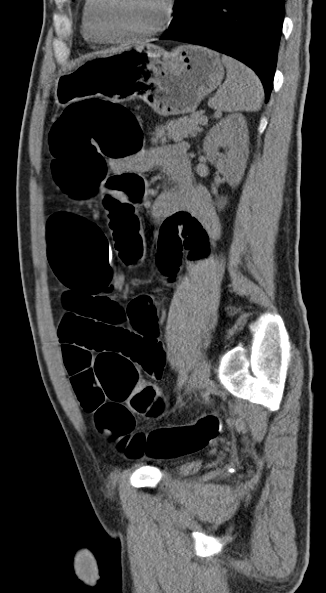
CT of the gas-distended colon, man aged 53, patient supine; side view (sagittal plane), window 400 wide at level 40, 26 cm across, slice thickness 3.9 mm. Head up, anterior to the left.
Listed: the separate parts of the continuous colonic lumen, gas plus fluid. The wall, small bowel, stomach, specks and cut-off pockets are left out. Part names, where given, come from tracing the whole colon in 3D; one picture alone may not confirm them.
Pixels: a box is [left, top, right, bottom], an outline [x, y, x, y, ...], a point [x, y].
The plane lies 5 cm left of the midline. The open lumen of the colon shows in 7 places.
1. Transverse colon: [47, 213, 111, 293]; 4.6 cm wide; almost all gas.
2. Transverse colon: outline [86, 100, 110, 102, 128, 112, 141, 133, 141, 142, 136, 150, 115, 157, 105, 154, 90, 134, 88, 142, 102, 159, 105, 171, 89, 194, 75, 196, 66, 192, 55, 178, 52, 163, 59, 158, 51, 151, 49, 135, 70, 105]; 3.5 cm wide; gas only.
3. Sigmoid colon: [95, 353, 137, 399]; 2.7 cm wide; filled with gas.
4. Sigmoid colon: [95, 404, 133, 434]; 1.9 cm wide; gas-filled, no fluid.
5. Sigmoid colon: [127, 435, 143, 456]; 1.1 cm wide; gas-filled, no fluid.
6. Sigmoid colon: outline [148, 388, 150, 388, 153, 391, 153, 394, 149, 402, 139, 411, 132, 405, 131, 401, 134, 397]; 1.1 cm wide; gas only.
7. Sigmoid colon: outline [208, 417, 214, 418, 221, 425, 221, 429, 216, 430, 215, 434, 209, 437, 203, 446, 190, 452, 167, 457, 148, 453, 149, 436, 155, 431, 194, 427]; 2.2 cm wide; a trace of fluid.